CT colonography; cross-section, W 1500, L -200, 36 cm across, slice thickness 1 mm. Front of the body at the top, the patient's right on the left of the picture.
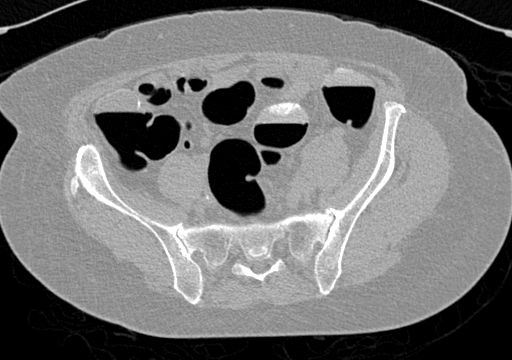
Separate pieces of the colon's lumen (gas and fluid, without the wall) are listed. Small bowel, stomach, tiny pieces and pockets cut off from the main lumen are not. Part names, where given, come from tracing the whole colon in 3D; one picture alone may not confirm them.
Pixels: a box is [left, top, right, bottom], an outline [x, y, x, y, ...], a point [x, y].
The fluid lies against the anterior wall of the bowel, so the patient is prone.
Level: about 4 cm below the top of the iliac crests. Colon lumen: 5 pieces.
| Part | Side | Place | Width | Content |
| --- | --- | --- | --- | --- |
| cecum | on the patient's right | outline [117, 89, 130, 90, 146, 107, 151, 116, 145, 123, 146, 128, 159, 116, 172, 117, 179, 127, 175, 146, 162, 157, 153, 159, 140, 150, 133, 151, 145, 161, 140, 168, 130, 168, 122, 162, 93, 111, 95, 102] | 3.4 cm | 25% of it is fluid, untagged (50 HU), up to 18 mm deep, fluid at [93, 89, 147, 114] |
| upper rectum or lowest sigmoid colon | near the midline | [208, 139, 263, 212] | 2.9 cm | gas only |
| sigmoid colon | on the patient's left | [254, 102, 309, 147] | 3.1 cm | 50% of it is fluid, tagged (220 HU), up to 17 mm deep, fluid at [255, 102, 309, 125] |
| sigmoid colon | near the midline | [262, 151, 279, 163] | 0.8 cm | no fluid |
| junction of the sigmoid and descending colon | on the patient's left | [322, 66, 375, 127] | 3.4 cm | about 35% fluid, near 120 HU, up to 16 mm deep, fluid at [322, 66, 375, 88] |